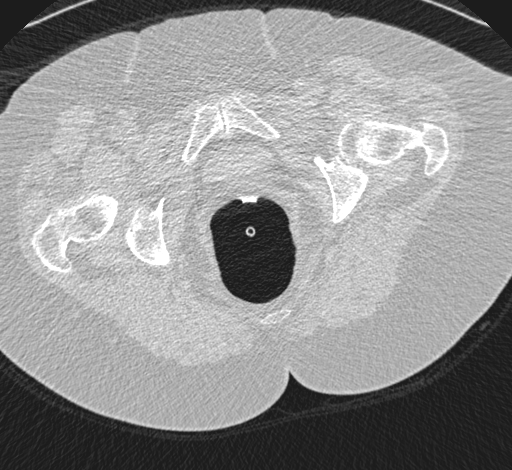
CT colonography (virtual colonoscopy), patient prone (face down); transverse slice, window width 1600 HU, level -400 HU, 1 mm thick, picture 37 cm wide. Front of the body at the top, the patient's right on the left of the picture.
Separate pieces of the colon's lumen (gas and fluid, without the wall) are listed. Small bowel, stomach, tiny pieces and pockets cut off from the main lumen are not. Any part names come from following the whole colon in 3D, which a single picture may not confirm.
In pixels: boxes by their left, top, right and bottom edges, outlines as x,y pairs in turn, points as (x, y).
Height: about 15 cm below the top of the iliac crests. One piece of colon lumen.
1. Rectum, near the midline: (l=210, t=200, r=294, b=302); 5.5 cm wide; gas-filled; some tagged residue lies along the wall.